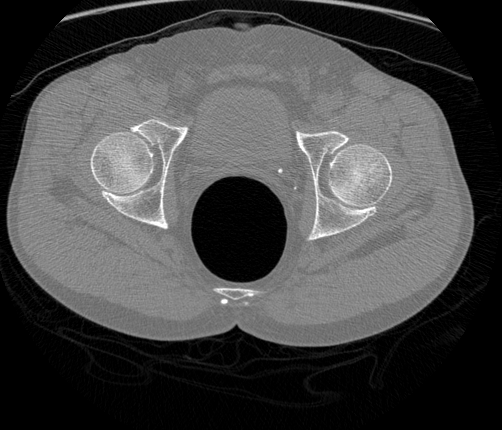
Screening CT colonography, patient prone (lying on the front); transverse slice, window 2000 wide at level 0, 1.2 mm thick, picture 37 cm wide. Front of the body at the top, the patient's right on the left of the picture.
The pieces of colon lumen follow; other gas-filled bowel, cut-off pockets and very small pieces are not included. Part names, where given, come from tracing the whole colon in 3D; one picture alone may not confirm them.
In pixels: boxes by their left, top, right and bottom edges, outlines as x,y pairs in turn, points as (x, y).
Height: about 14 cm below the iliac crests. Colon lumen: one piece.
Rectum, across the midline, at (l=192, t=177, r=286, b=281): 6.9 cm wide, gas-filled, no fluid.